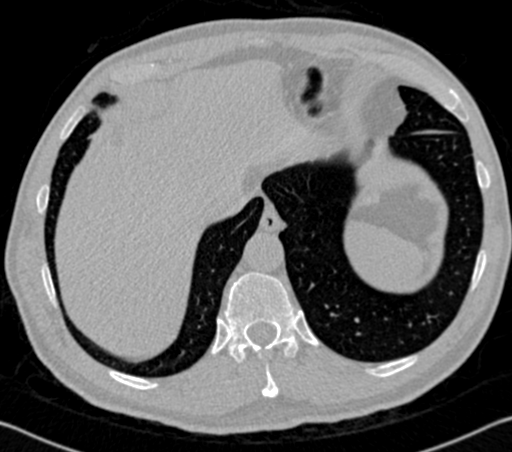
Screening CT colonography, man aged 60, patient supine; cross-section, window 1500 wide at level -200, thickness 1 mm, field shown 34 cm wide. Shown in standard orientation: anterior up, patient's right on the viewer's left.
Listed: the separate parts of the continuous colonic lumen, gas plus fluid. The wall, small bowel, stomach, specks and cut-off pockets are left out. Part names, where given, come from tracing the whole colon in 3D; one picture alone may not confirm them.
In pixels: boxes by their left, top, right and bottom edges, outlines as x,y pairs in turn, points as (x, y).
Level: about 18 cm above the iliac crests. Colon lumen: one piece.
1. Transverse colon, on the patient's left: (l=304, t=69, r=320, b=98); 0.6 cm wide; gas-filled, no fluid.